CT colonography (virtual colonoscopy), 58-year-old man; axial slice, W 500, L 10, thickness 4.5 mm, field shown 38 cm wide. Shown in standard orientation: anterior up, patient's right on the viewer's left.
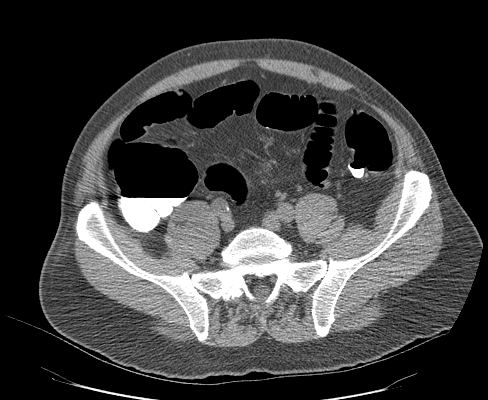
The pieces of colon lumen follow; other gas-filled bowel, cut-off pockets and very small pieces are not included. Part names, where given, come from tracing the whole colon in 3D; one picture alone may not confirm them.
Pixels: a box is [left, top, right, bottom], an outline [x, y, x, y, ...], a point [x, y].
Patient supine: fluid settles along the posterior wall.
Height: about 5 cm below the top of the iliac crests. The open lumen of the colon shows in 5 places.
1. Upper cecum or lowest ascending colon, on the patient's right: [111, 144, 121, 161]; 0.6 cm wide; gas-filled, no fluid.
2. Cecum near the ascending colon, on the patient's right: [116, 144, 196, 230]; 5.2 cm wide; fluid fills about 30%, tagged bright, near 1070 HU, up to 28 mm deep, fluid at [122, 195, 185, 230].
3. Sigmoid colon near the rectum, near the midline: outline [222, 167, 235, 171, 243, 181, 245, 192, 242, 198, 234, 198, 233, 195, 225, 189, 210, 188, 207, 185, 207, 177, 214, 169]; 1.7 cm wide; no fluid.
4. Sigmoid colon, near the midline: [257, 93, 316, 128]; 2.5 cm wide; gas only.
5. Junction of the sigmoid and descending colon, on the patient's left: [346, 113, 390, 169]; 2.6 cm wide; gas, with bright residue at its wall.